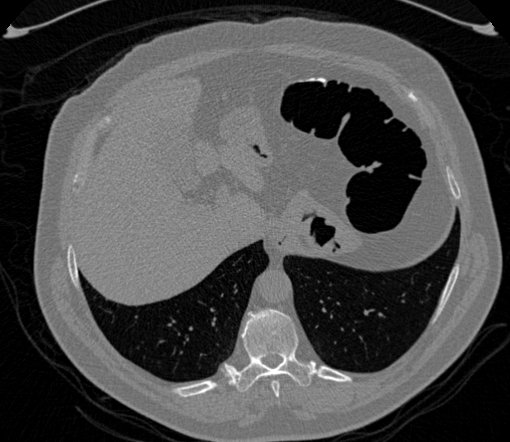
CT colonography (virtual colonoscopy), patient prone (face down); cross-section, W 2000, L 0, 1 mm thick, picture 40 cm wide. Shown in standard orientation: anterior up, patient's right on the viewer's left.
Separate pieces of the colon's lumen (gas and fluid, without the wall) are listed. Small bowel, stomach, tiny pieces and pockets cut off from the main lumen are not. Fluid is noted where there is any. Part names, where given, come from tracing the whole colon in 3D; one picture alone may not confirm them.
Pixels: a box is [left, top, right, bottom], an outline [x, y, x, y, ...], a point [x, y].
Level: about 19 cm above the top of the iliac crests. One piece of colon lumen.
1. Splenic flexure running into the transverse colon, on the patient's left: outline [310, 78, 323, 78, 324, 88, 329, 81, 346, 84, 348, 93, 352, 88, 370, 90, 391, 111, 392, 115, 383, 123, 396, 119, 405, 126, 402, 132, 410, 129, 419, 139, 425, 165, 420, 176, 407, 176, 420, 182, 392, 228, 362, 231, 347, 214, 351, 197, 346, 191, 352, 177, 360, 172, 371, 174, 382, 164, 374, 160, 357, 166, 343, 153, 338, 142, 351, 113, 347, 111, 341, 117, 335, 135, 329, 138, 315, 135, 314, 127, 304, 131, 282, 115, 286, 89]; 4.3 cm wide; under 5% fluid, contrast-tagged, about 750 HU, up to 5 mm deep, fluid at [314, 78, 324, 83].